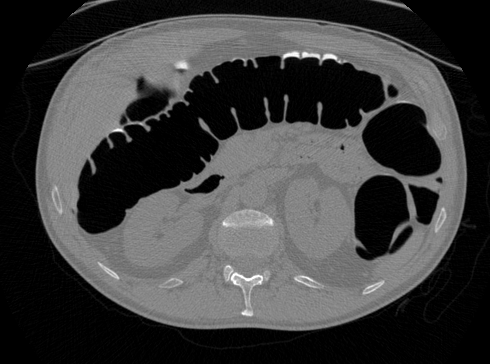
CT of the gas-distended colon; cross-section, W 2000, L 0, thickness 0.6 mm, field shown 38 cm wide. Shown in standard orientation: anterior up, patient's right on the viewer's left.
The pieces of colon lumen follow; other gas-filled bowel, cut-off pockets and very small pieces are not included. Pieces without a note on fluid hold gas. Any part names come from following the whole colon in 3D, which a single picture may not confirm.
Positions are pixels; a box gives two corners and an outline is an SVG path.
The fluid lies against the anterior wall of the bowel, so the patient is prone.
Height: about 11 cm above the top of the iliac crests. The open lumen of the colon shows in 5 places.
1. Colon, across the midline: outline M288 52L332 54L378 76L382 102L367 111L359 107L357 124L346 117L345 126L330 128L321 123L319 100L316 123L289 122L284 93L282 119L275 122L264 96L266 122L242 128L231 106L236 130L222 139L198 116V125L217 142L208 161L199 156L200 171L141 196L112 227L89 232L81 226L80 176L87 161L91 175L96 173L91 155L105 139L109 149L114 147L110 134L121 133L129 143L126 126L149 132L147 121H159L162 114L169 118L179 102L190 104L184 97L193 92L195 77L208 72L217 84L212 70L225 62L241 60L246 67L250 60L256 69V58L277 56L282 70Z; 4.6 cm wide; under 5% fluid, contrast-tagged, about 710 HU, fluid at x1=283 y1=52 x2=345 y2=64.
2. Colon, on the patient's right: outline M155 92H159L162 94H164V92L168 93L166 100L167 103L162 109L154 114H150L141 120H132L127 114V108L137 100L145 98L149 95L150 96L152 93Z; 1.5 cm wide.
3. Colon, on the patient's left: x1=355 y1=176 x2=408 y2=259; 3.9 cm wide.
4. Colon, on the patient's left: x1=362 y1=104 x2=440 y2=175; 4.6 cm wide.
5. Colon, on the patient's left: x1=390 y1=227 x2=411 y2=252; 0.6 cm wide.